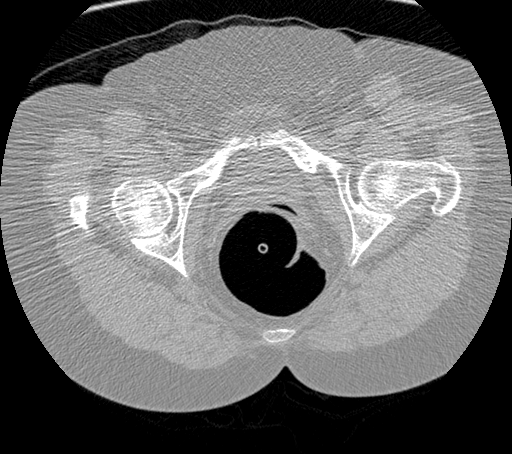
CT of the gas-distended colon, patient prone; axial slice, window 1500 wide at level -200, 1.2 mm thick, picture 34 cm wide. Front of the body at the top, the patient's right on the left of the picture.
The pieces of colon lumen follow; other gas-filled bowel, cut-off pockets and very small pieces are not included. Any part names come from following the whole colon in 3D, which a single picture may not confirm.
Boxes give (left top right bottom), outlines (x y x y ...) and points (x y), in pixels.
The slice lies about 12 cm below the top of the iliac crests. One piece of colon lumen.
1. Loop of colon, near the midline: (220 212 324 315); 4.3 cm wide; gas only.
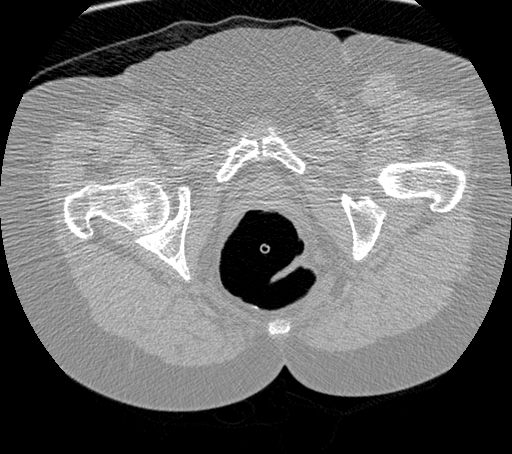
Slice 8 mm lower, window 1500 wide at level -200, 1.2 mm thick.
One piece of colon lumen.
1. Loop of colon, near the midline: (220 210 314 309); 4.0 cm wide; gas only.
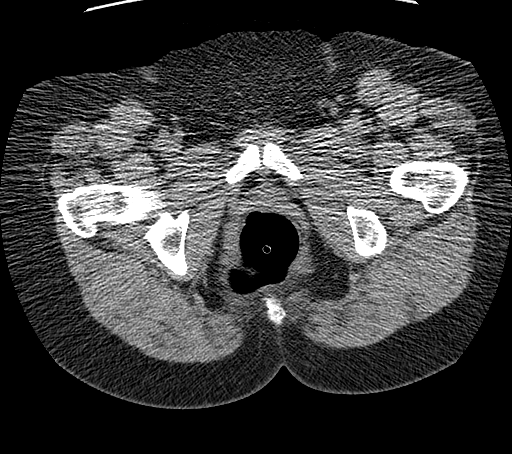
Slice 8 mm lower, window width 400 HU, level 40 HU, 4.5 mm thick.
Colon lumen: one piece.
1. Rectum, near the midline: (241 213 297 282); 3.5 cm wide; gas only.